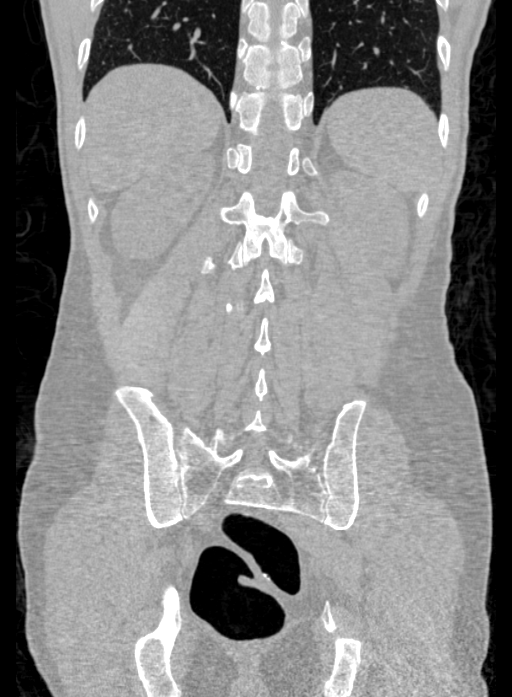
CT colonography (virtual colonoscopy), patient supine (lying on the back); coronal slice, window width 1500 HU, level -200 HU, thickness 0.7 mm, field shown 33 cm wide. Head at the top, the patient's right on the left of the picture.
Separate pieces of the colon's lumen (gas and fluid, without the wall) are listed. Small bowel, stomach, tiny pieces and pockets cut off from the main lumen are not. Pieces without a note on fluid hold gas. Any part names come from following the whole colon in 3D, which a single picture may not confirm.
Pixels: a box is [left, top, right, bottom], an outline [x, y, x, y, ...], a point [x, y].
Colon lumen: 2 pieces.
| Part | Side | Place | Width |
| --- | --- | --- | --- |
| rectum | near the midline | outline [211, 547, 227, 549, 240, 558, 252, 577, 239, 573, 236, 582, 272, 597, 280, 607, 284, 615, 277, 631, 263, 637, 231, 638, 192, 609, 194, 575, 201, 554] | 3.4 cm |
| sigmoid colon near the rectum | near the midline | outline [230, 515, 261, 521, 288, 538, 297, 556, 299, 584, 295, 593, 280, 588, 267, 572, 262, 571, 253, 554, 225, 533, 224, 522] | 2.5 cm |